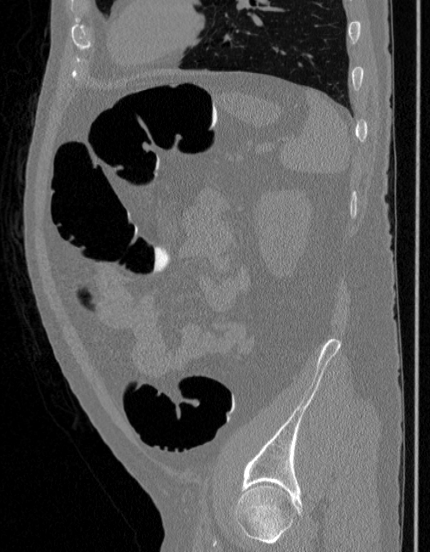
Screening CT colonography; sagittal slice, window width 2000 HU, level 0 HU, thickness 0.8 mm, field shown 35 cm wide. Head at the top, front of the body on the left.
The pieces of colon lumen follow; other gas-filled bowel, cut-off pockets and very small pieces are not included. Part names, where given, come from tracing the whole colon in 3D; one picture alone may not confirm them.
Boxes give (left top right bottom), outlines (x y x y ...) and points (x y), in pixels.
The fluid lies against the posterior wall of the bowel, so the patient is supine.
The plane lies 8 cm left of the midline. The open lumen of the colon shows in 3 places.
Transverse colon at outline (68 142 84 145 92 168 99 165 125 209 127 223 133 226 127 245 132 246 142 238 148 247 161 249 167 255 167 262 160 269 142 273 127 268 120 258 85 256 86 247 71 242 74 235 70 234 68 239 61 235 58 227 62 224 55 224 52 217 52 181 55 156): 5.1 cm wide, under 5% fluid, tagged bright, near 830 HU, up to 13 mm deep, fluid at (153 248 168 269). Splenic flexure running into the transverse colon at outline (183 84 195 85 210 96 207 130 213 135 209 146 202 151 184 152 178 146 183 138 180 133 173 136 167 149 159 146 136 113 136 121 150 142 142 141 141 147 146 153 154 153 159 164 152 170 152 178 144 183 120 177 117 173 124 169 123 165 112 166 104 161 89 141 92 123 128 95): 4.2 cm wide, a little fluid, tagged bright, near 510 HU, up to 5 mm deep, fluid at (154 159 159 169). Sigmoid colon near the descending colon at (124 377 230 451): 3.6 cm wide, gas-filled; some tagged residue lies along the wall.